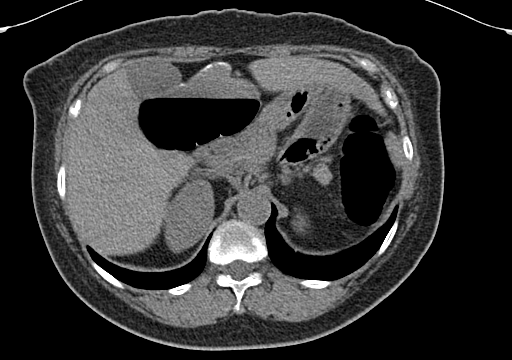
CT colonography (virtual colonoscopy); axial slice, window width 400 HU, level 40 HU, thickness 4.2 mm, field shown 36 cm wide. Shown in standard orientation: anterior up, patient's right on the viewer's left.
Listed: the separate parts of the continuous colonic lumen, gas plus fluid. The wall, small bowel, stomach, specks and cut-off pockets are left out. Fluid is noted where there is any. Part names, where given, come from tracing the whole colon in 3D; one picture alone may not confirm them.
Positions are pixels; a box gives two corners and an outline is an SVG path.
Position: prone (face down), as the fluid layers on the front side.
The slice lies about 16 cm above the top of the iliac crests. Colon lumen: 3 pieces.
Transverse colon, on the patient's right, at x1=142 y1=83 x2=258 y2=148: 4.3 cm wide, fluid fills about 25%, not tagged, about 30 HU, up to 13 mm deep, fluid at x1=143 y1=83 x2=258 y2=101. Left colic (splenic) flexure, on the patient's left, at x1=342 y1=133 x2=390 y2=223: 3.1 cm wide. Left colic (splenic) flexure running into the transverse colon, on the patient's left, at x1=354 y1=119 x2=372 y2=129: 0.8 cm wide.
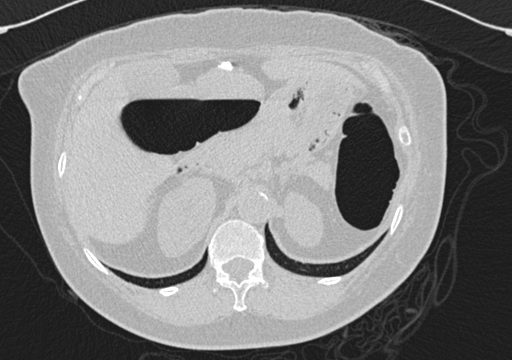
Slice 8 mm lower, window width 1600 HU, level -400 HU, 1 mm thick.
The open lumen of the colon shows in 2 places.
Transverse colon, on the patient's right, at x1=121 y1=83 x2=259 y2=153: 4.7 cm wide, 20% of it is fluid, untagged (30 HU), up to 13 mm deep, fluid at x1=137 y1=83 x2=255 y2=100. Left colic (splenic) flexure, on the patient's left, at x1=336 y1=104 x2=398 y2=229: 4.2 cm wide.
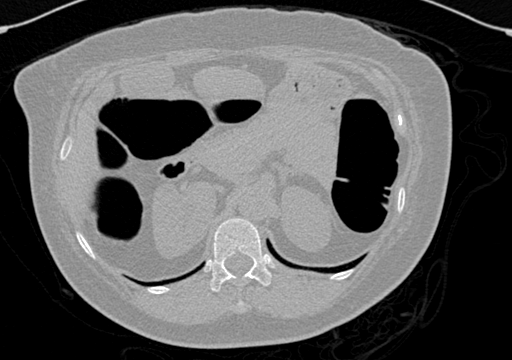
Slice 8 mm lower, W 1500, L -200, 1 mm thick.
The open lumen of the colon shows in 5 places.
Transverse colon running into the hepatic flexure, on the patient's right, at x1=97 y1=130 x2=126 y2=167: 1.7 cm wide. Hepatic flexure, on the patient's right, at x1=98 y1=178 x2=141 y2=238: 3.0 cm wide. Transverse colon, on the patient's right, at x1=99 y1=84 x2=211 y2=159: 5.0 cm wide, about 15% fluid, untagged (40 HU), up to 12 mm deep, fluid at x1=124 y1=84 x2=191 y2=100. Transverse colon, near the midline, at x1=203 y1=90 x2=260 y2=122: 2.2 cm wide, about 40% fluid, untagged (30 HU), up to 12 mm deep, fluid at x1=203 y1=90 x2=258 y2=106. Left colic (splenic) flexure running into the transverse colon, on the patient's left, at x1=332 y1=93 x2=398 y2=231: 4.1 cm wide, a little fluid, up to 5 mm deep, fluid at x1=353 y1=93 x2=370 y2=99.